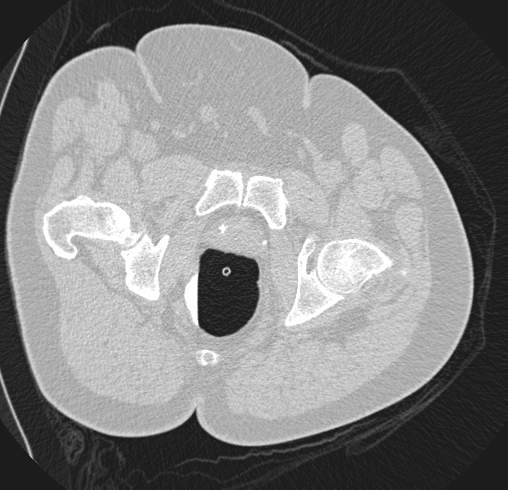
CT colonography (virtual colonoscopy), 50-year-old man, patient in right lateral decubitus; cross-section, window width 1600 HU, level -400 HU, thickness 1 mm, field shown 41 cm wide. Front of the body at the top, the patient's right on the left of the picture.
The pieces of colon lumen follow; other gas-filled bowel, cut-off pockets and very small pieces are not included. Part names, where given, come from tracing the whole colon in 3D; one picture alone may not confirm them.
Pixels: a box is [left, top, right, bottom], an outline [x, y, x, y, ...], a point [x, y].
The slice lies about 17 cm below the top of the iliac crests. Colon lumen: 2 pieces.
Rectum at outline [196, 275, 196, 323, 194, 321, 192, 312, 187, 304, 185, 295, 187, 286]: 0.9 cm wide, filled with fluid, contrast-tagged, about 930 HU. Rectum, near the midline, at [198, 249, 258, 336]: 4.8 cm wide, gas only.